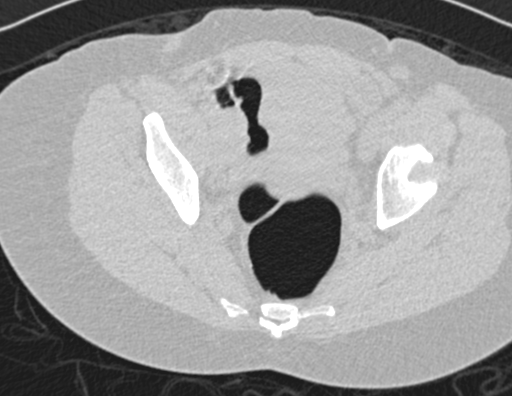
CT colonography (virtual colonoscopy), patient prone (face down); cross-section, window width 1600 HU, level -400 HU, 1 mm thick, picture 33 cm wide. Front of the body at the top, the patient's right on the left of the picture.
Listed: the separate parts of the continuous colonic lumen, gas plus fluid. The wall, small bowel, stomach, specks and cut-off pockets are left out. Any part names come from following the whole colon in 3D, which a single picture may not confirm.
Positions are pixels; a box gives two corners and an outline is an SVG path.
The slice lies about 10 cm below the iliac crests. 2 separate pieces of colon lumen.
1. Rectosigmoid region, near the midline: outline M257 186L262 188L265 193L272 199L276 200V202L257 218L247 221L241 213L239 205L240 197L248 188Z; 1.9 cm wide; gas only.
2. Rectosigmoid region: x1=249 y1=196 x2=340 y2=298; 5.2 cm wide; gas only.